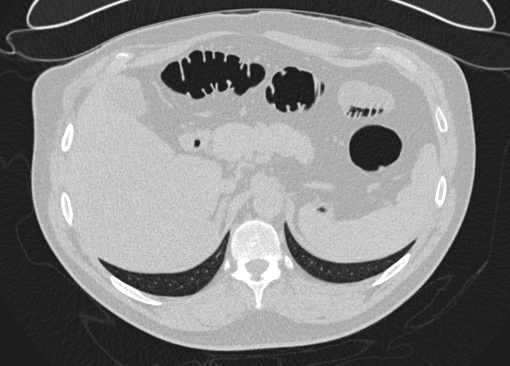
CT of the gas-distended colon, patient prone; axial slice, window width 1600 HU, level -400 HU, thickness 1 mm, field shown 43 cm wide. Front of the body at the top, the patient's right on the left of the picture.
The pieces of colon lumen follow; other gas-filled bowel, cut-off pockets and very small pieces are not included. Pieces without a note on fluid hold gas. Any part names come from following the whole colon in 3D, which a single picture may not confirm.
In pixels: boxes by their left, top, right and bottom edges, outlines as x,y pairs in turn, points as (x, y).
Height: about 17 cm above the top of the iliac crests. 3 separate pieces of colon lumen.
1. Transverse colon, on the patient's right: outline (194,51,201,52,204,63,206,51,211,52,213,59,216,52,223,54,223,62,227,61,227,56,235,56,240,70,246,65,248,78,251,75,251,64,257,64,263,68,263,77,240,94,234,90,235,87,231,86,232,81,228,78,223,90,219,90,216,81,214,86,210,82,211,91,207,93,202,87,200,90,204,95,195,98,189,91,184,93,173,89,161,77,169,64,177,62,183,82,185,75,182,60,185,59,189,64,189,55); 2.3 cm wide.
2. Transverse colon, on the patient's left: (l=266, t=67, r=314, b=111); 2.7 cm wide.
3. Descending colon, on the patient's left: (l=350, t=126, r=401, b=170); 3.5 cm wide.